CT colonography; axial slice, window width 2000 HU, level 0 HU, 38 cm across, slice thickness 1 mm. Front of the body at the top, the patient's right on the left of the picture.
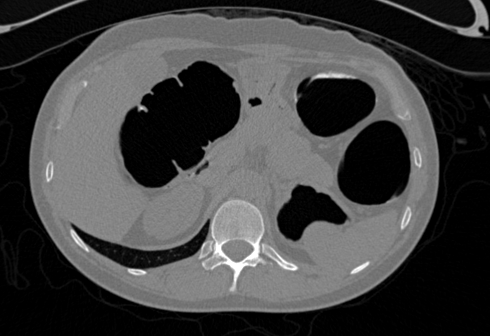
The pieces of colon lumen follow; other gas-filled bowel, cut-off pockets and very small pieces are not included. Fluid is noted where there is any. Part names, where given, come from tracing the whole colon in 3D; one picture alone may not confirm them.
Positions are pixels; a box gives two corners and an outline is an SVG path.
The fluid lies against the front wall of the bowel, so the patient is prone.
The slice lies about 16 cm above the top of the iliac crests. 3 separate pieces of colon lumen.
Transverse colon running into the right colic (hepatic) flexure, on the patient's right, at outline M195 62L214 65L232 79L231 86L239 99L237 120L224 134L200 146L204 153L195 164L183 169L172 158L177 173L160 186H146L125 165L122 126L132 109L148 112L141 102L145 95L154 94L152 89L157 84L173 78L182 87L179 73Z: 5.2 cm wide. Transverse colon, on the patient's left, at x1=297 y1=73 x2=374 y2=136: 4.6 cm wide, fluid fills about 5%, tagged bright, near 520 HU, up to 5 mm deep, fluid at x1=315 y1=73 x2=351 y2=79. Descending colon, on the patient's left, at x1=338 y1=121 x2=409 y2=204: 5.1 cm wide.